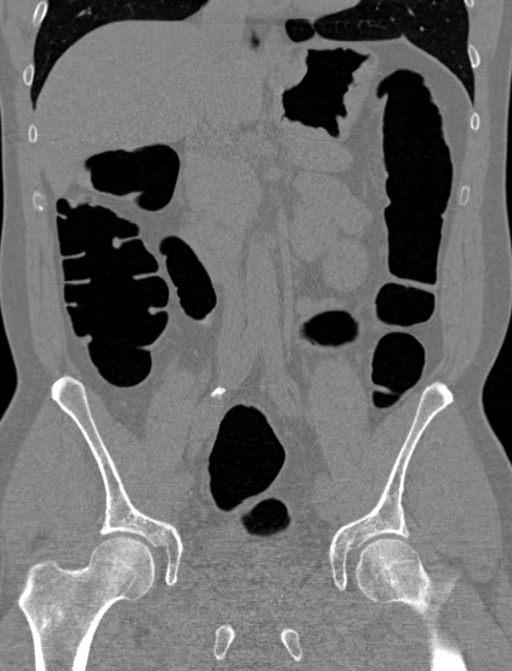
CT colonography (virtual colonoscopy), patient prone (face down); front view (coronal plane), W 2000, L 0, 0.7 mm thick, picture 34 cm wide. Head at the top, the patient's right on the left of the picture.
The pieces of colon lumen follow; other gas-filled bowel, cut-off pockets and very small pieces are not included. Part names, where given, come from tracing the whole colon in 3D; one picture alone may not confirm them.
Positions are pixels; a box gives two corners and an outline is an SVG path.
Colon lumen: 8 pieces.
1. Stretch from the ascending colon to the cecum, on the patient's right: outline M60 199L70 208H107L117 218L135 224V235H115L110 244L118 249L125 242L141 241L157 268L131 277L135 281L159 277L167 288L165 305L147 307L151 316L165 312L166 322L150 344L136 347L149 352L150 366L142 380L131 386H119L101 374L89 350L93 337L89 333L78 335L73 327L67 307L78 304L65 299V286L88 284L91 278L65 280L63 261L84 257L86 252L61 253L57 217L67 216L57 209Z; 4.6 cm wide; no fluid.
2. Hepatic flexure, on the patient's right: x1=86 y1=146 x2=178 y2=210; 3.1 cm wide; gas only.
3. Sigmoid colon near the rectum, near the midline: x1=209 y1=405 x2=284 y2=509; 4.5 cm wide; gas-filled, no fluid.
4. Sigmoid colon, near the midline: x1=244 y1=499 x2=288 y2=533; 1.9 cm wide; gas-filled, no fluid.
5. Sigmoid colon, on the patient's left: x1=305 y1=311 x2=355 y2=345; 2.2 cm wide; filled with gas.
6. Junction of the sigmoid and descending colon, on the patient's left: x1=372 y1=332 x2=423 y2=406; 3.2 cm wide; gas-filled, no fluid.
7. Descending colon, on the patient's left: x1=376 y1=283 x2=433 y2=325; 2.5 cm wide; gas only.
8. Descending colon running into the left colic (splenic) flexure, on the patient's left: x1=378 y1=70 x2=451 y2=283; 4.2 cm wide; no fluid.